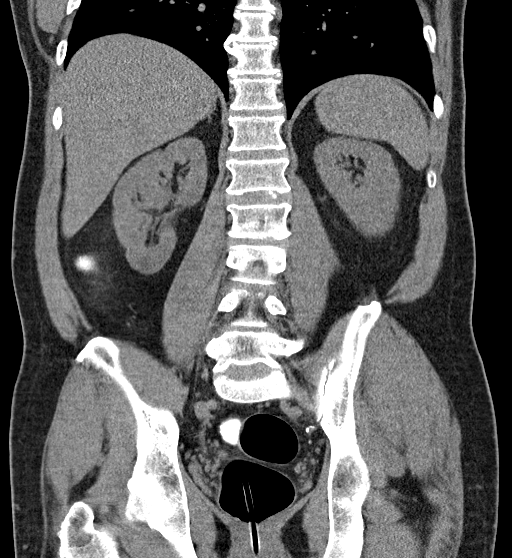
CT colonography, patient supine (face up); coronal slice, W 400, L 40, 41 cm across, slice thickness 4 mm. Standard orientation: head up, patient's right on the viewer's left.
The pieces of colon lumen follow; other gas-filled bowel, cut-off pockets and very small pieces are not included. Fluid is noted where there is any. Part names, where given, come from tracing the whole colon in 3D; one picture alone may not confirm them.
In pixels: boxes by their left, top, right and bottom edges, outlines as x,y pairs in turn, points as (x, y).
The open lumen of the colon shows in 4 places.
Rectum, near the midline, at outline (238,463,241,463,238,468,238,486,248,520,242,519,236,514,232,514,221,504,225,473,230,466): 1.7 cm wide. Colon, near the midline, at (l=222, t=420, r=238, b=441): 1.2 cm wide, filled with fluid, tagged (920 HU). Colon, near the midline, at (l=242, t=415, r=296, b=461): 3.4 cm wide. Rectum, near the midline, at outline (245,463,268,469,286,479,292,488,290,502,256,520,254,490,251,478,243,465): 3.0 cm wide.